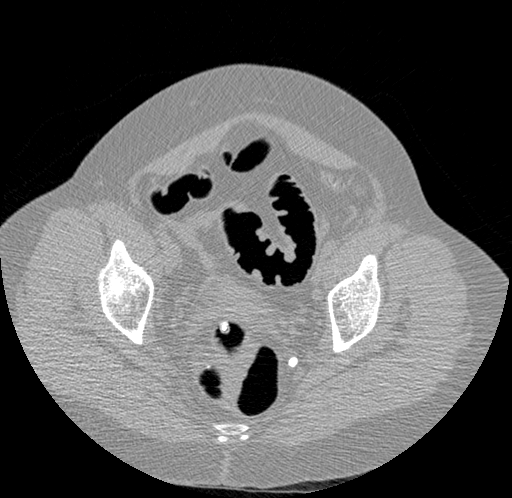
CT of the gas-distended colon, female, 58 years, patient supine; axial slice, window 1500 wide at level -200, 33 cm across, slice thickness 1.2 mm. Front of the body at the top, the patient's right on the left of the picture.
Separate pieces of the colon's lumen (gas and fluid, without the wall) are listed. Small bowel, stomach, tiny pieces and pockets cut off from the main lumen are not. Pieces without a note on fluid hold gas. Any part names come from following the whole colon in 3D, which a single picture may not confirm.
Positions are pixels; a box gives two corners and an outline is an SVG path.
Level: about 10 cm below the top of the iliac crests. The open lumen of the colon shows in 4 places.
| Part | Side | Place | Width |
| --- | --- | --- | --- |
| loop of colon | - | x1=201 y1=371 x2=219 y2=395 | 0.9 cm |
| rectum | near the midline | x1=217 y1=324 x2=242 y2=347 | 0.9 cm |
| loop of colon | near the midline | outline M282 175L289 177L282 181L294 183L291 186L300 191L297 194L308 206L315 243L303 278L288 285L283 284L278 273L274 275V283L267 284L258 268L248 272L241 266L238 262L241 254L229 243L224 219L228 209L236 214H255L261 224L254 234L260 242L268 239L270 242L264 253L272 256L277 249L285 262L292 263L297 257V243L285 232L286 227L278 217L289 212L276 209L273 203L280 197L270 193Z | 1.8 cm |
| loop of colon | near the midline | x1=238 y1=347 x2=276 y2=414 | 2.2 cm |